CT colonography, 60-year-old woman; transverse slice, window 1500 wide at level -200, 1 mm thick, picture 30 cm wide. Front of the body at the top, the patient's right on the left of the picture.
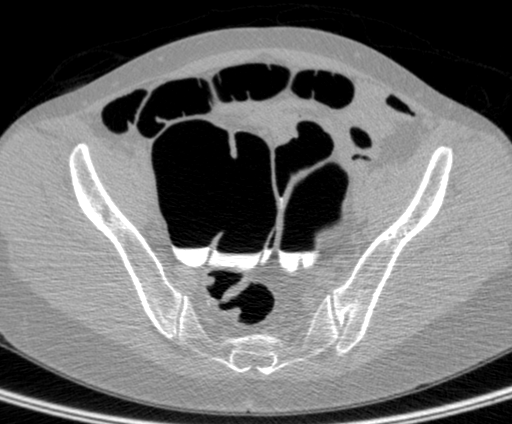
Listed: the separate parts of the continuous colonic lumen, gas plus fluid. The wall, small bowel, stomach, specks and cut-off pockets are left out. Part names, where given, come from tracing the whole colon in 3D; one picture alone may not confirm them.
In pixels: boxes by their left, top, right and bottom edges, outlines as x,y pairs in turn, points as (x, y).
Position: supine, as the fluid layers on the back side.
The slice lies about 8 cm below the top of the iliac crests. Colon lumen: 4 pieces.
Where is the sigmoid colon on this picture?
Near the midline, (l=209, t=271, r=240, b=298), 0.7 cm wide, gas only; near the midline, outline (254,285,265,287,272,298,271,307,265,312,266,314,263,316,264,317,255,322,248,322,240,316,244,312,240,306,233,305,225,309,221,307,220,305,235,300,243,293,243,291), 1.7 cm wide, no fluid.
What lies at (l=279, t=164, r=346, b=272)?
Cecum near the ascending colon, 2.8 cm wide, 15% of it is fluid, tagged bright, near 720 HU, up to 16 mm deep, fluid at (l=279, t=246, r=315, b=272).
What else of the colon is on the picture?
Ascending colon, near the midline, (l=152, t=120, r=275, b=269), 6.2 cm wide, about 10% fluid, tagged bright, near 670 HU, up to 15 mm deep, fluid at (l=173, t=244, r=271, b=269).